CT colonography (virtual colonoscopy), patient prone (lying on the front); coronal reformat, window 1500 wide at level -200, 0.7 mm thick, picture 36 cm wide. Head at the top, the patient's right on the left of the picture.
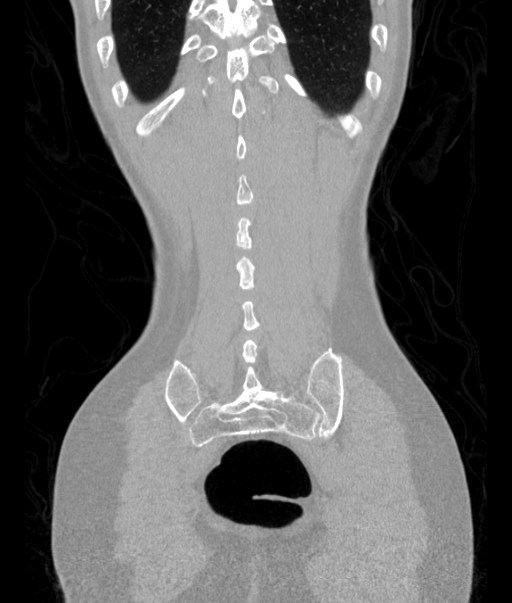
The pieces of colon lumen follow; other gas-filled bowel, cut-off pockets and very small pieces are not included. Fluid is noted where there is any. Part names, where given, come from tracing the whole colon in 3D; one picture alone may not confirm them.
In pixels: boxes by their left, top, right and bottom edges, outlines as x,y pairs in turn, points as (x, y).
One piece of colon lumen.
1. Colonic loop, near the midline: (l=205, t=440, r=310, b=526); 3.8 cm wide.